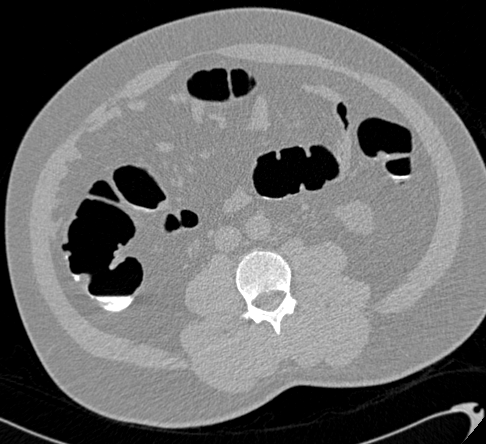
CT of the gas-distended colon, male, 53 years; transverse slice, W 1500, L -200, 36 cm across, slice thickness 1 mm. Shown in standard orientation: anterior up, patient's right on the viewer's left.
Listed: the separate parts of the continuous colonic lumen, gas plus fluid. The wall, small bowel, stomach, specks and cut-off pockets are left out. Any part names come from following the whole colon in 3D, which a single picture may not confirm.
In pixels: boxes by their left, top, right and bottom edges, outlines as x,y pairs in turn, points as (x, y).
Patient supine (face up): fluid settles along the posterior wall.
The slice lies about 4 cm above the iliac crests. Colon lumen: 8 pieces.
Cecum-ascending junction, on the patient's right, at outline (86,199,116,207,134,227,133,235,124,244,116,244,107,266,111,271,129,257,141,268,141,280,130,294,128,304,116,311,106,309,91,296,92,275,73,272,69,260,72,253,63,248,69,242,70,225): 3.7 cm wide, fluid fills about 10%, tagged (820 HU), up to 13 mm deep, fluid at (l=91, t=294, r=130, b=311). Cecum near the ascending colon, on the patient's right, at outline (98,181,105,182,118,200,114,200,102,195,91,193,90,190,93,187,93,185): 1.1 cm wide, gas only. Cecum, on the patient's right, at outline (126,166,145,171,162,192,165,197,155,207,151,208,133,203,120,191,114,180,114,172): 2.4 cm wide, gas-filled; some tagged residue lies along the wall. Transverse colon, on the patient's right, at (l=188, t=69, r=228, b=100): 2.1 cm wide, gas only. Transverse colon, near the midline, at outline (238,69,242,70,247,75,247,79,249,81,253,79,254,84,252,86,250,84,248,86,249,89,246,93,236,96,233,92,231,71): 1.2 cm wide, gas-filled, no fluid. Sigmoid colon, near the midline, at (l=253, t=146, r=338, b=197): 2.8 cm wide, gas only. Descending colon, on the patient's left, at (l=358, t=118, r=410, b=155): 2.4 cm wide, gas-filled, no fluid. Descending colon, on the patient's left, at (l=386, t=158, r=409, b=174): 1.1 cm wide, gas-filled; some tagged residue lies along the wall.